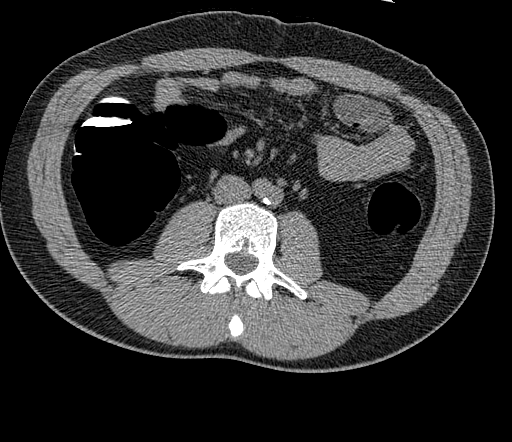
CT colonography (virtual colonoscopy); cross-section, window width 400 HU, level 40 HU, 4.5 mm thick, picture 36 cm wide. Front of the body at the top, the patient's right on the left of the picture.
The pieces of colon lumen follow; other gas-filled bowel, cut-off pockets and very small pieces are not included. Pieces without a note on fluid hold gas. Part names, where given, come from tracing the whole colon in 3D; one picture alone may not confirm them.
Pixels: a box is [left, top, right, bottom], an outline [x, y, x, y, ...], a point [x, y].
The fluid lies against the front wall of the bowel, so the patient is prone (face down).
The slice lies about 4 cm above the top of the iliac crests. 3 separate pieces of colon lumen.
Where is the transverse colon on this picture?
On the patient's right, [168, 109, 221, 141], 2.2 cm wide.
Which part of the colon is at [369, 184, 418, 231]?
Descending colon, 2.3 cm wide.
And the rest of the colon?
Ascending colon near the cecum, on the patient's right, [72, 99, 179, 243], 5.5 cm wide, about 5% fluid, contrast-tagged, about 1810 HU, up to 8 mm deep, fluid at [102, 99, 124, 104] and [83, 118, 130, 128].
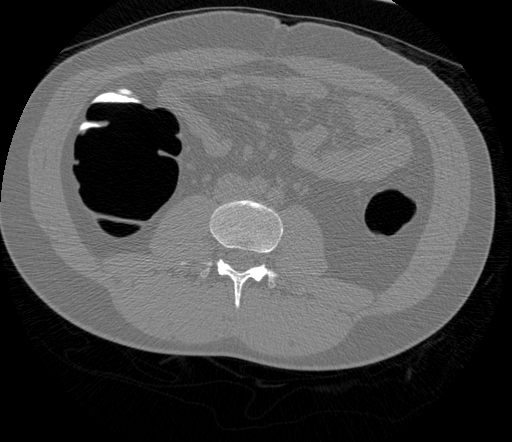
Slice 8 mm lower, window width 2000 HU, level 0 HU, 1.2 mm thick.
The open lumen of the colon shows in 3 places.
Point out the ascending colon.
Stretch from the ascending colon to the cecum, on the patient's right, [73, 89, 180, 219], 5.8 cm wide, about 5% fluid, tagged (1510 HU), up to 11 mm deep, fluid at [92, 89, 138, 103] and [80, 122, 97, 135]; on the patient's right, outline [104, 220, 111, 221, 114, 223, 134, 225, 138, 228, 128, 234, 117, 236, 103, 229, 99, 222], 0.9 cm wide.
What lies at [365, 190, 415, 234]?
Descending colon, 2.8 cm wide.
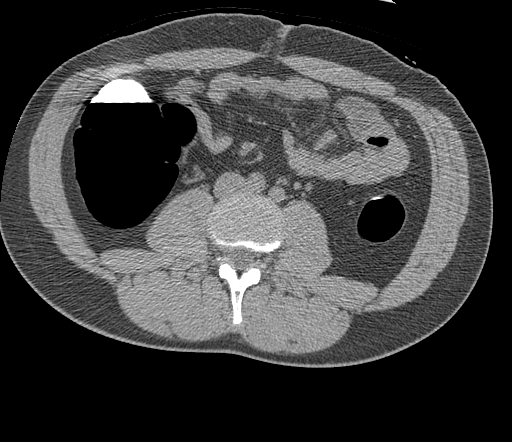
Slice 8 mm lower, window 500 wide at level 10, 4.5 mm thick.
Colon lumen: 3 pieces.
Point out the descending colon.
On the patient's left, [359, 199, 402, 240], 2.6 cm wide.
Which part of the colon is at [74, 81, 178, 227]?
Stretch from the ascending colon to the cecum, 6.0 cm wide, 10% of it is fluid, contrast-tagged, about 1950 HU, up to 18 mm deep, fluid at [92, 81, 148, 105].
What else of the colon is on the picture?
Cecum near the ascending colon, on the patient's right, outline [171, 104, 182, 107, 191, 115, 193, 119, 193, 132, 190, 137, 184, 141, 180, 139, 176, 134, 169, 123, 166, 117, 166, 113, 163, 109, 164, 106], 1.6 cm wide.